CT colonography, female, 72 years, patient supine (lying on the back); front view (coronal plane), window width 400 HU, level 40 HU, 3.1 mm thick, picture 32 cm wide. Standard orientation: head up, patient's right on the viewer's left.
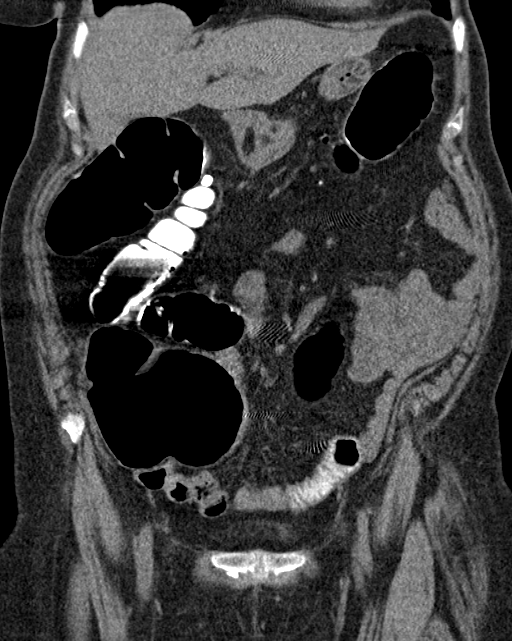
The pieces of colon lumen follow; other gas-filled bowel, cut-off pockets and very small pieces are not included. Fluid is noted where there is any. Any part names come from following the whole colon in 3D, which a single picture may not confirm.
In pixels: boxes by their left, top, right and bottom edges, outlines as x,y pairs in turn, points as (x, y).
The open lumen of the colon shows in 7 places.
1. Loop of colon, on the patient's right: outline (147,119,160,119,167,138,173,137,170,120,189,129,200,147,195,181,183,187,182,169,176,167,170,177,176,190,166,204,155,208,147,199,140,202,149,214,142,224,74,251,57,250,48,238,49,219,56,202,109,147,120,160,126,161,128,156,118,139,130,125); 4.2 cm wide; gas, with bright residue at its wall.
2. Loop of colon, on the patient's right: (l=88, t=330, r=241, b=465); 6.2 cm wide.
3. Loop of colon, on the patient's right: outline (200,187,211,192,212,200,205,208,193,207,203,215,201,223,190,228,193,245,188,251,177,253,179,263,140,300,133,301,122,318,101,321,92,310,91,294,101,287,104,271,129,244,149,241,149,234,161,221,178,221,177,211,186,206,184,197); 3.0 cm wide; part gas, part fluid.
4. Loop of colon, on the patient's right: (l=137, t=296, r=241, b=348); 2.7 cm wide; gas-filled; some tagged residue lies along the wall.
5. Loop of colon, on the patient's left: (l=298, t=329, r=341, b=394); 2.4 cm wide.
6. Loop of colon, on the patient's left: (l=339, t=150, r=355, b=167); 0.9 cm wide.
7. Loop of colon, on the patient's left: outline (404,55,420,56,429,65,429,108,424,115,416,116,415,126,390,149,370,158,352,144,347,125,374,75); 3.6 cm wide.